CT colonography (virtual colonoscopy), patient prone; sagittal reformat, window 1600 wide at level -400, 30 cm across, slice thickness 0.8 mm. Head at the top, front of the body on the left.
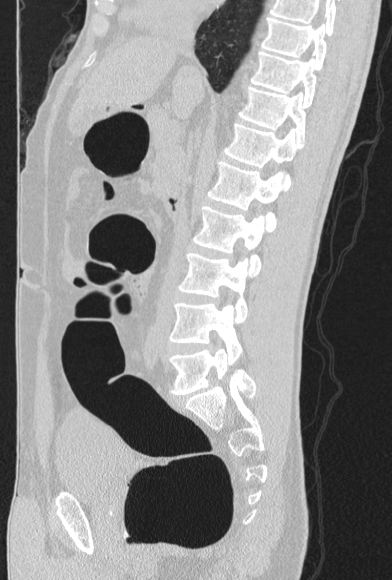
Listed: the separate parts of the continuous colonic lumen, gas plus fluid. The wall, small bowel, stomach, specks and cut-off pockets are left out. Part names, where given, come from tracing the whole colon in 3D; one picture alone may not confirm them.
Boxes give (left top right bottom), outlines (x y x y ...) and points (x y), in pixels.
The plane lies 1 cm right of the midline. 6 separate pieces of colon lumen.
1. Sigmoid colon near the rectum: outline (73 322 110 323 123 352 124 367 106 384 125 375 145 381 173 411 197 426 207 438 210 450 167 456 145 454 84 407 69 383 62 361 62 340); 4.5 cm wide; gas only.
2. Sigmoid colon: (76 292 109 317); 1.8 cm wide; filled with gas.
3. Transverse colon: (84 112 148 176); 4.3 cm wide; filled with gas.
4. Sigmoid colon: (86 214 154 284); 3.9 cm wide; filled with gas.
5. Sigmoid colon: (116 294 130 313); 1.0 cm wide; no fluid.
6. Rectum: (125 455 232 547); 6.5 cm wide; filled with gas.